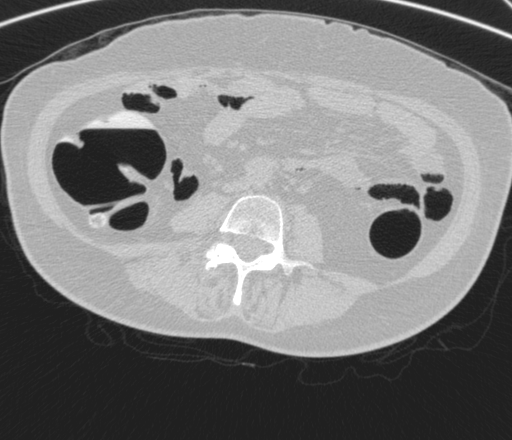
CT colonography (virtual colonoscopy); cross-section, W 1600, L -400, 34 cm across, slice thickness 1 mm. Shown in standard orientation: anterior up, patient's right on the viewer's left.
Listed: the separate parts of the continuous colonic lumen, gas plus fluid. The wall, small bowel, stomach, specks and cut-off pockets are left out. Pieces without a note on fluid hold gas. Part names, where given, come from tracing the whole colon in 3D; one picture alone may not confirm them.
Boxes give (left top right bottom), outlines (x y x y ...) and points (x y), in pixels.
Position: prone (lying on the front), as the fluid layers on the front side.
The slice lies about 2 cm above the top of the iliac crests. Colon lumen: 3 pieces.
1. Ascending colon near the cecum, on the patient's right: (53 111 165 203); 3.8 cm wide; fluid fills about 15%, contrast-tagged, about 230 HU, up to 13 mm deep, fluid at (82 111 151 130) and (60 137 71 143).
2. Ascending colon, on the patient's right: (110 203 147 229); 1.4 cm wide.
3. Descending colon, on the patient's left: (370 210 419 257); 3.0 cm wide.